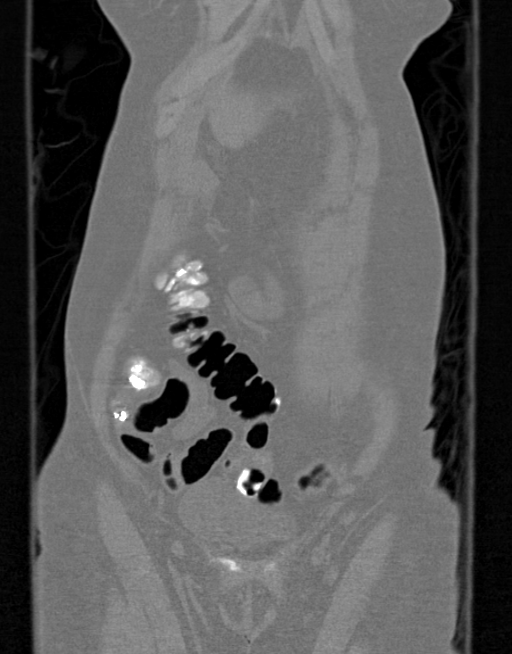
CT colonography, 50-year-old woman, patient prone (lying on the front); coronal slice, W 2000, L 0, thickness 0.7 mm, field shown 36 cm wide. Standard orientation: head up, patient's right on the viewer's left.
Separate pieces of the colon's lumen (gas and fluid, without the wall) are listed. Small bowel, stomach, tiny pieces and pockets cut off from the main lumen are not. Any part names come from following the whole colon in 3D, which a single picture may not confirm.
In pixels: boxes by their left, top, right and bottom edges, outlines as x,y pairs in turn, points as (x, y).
The open lumen of the colon shows in 8 places.
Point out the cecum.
On the patient's right, (l=114, t=412, r=127, b=421), 0.7 cm wide, fluid-filled, almost no gas, contrast-tagged, about 1690 HU; on the patient's right, (l=125, t=359, r=161, b=389), 1.9 cm wide, filled with fluid, tagged bright, near 700 HU.
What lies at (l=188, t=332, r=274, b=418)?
Transverse colon, 2.1 cm wide, gas-filled; some tagged residue lies along the wall.
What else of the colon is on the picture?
Transverse colon, on the patient's right, outline (178,262,200,263,201,267,198,271,205,274,206,279,202,283,198,284,179,281,173,289,158,287,156,282,162,276,165,276,168,280,175,278,175,272,177,268,174,265), 1.5 cm wide, fluid-filled, almost no gas, tagged bright, near 490 HU.
Transverse colon, on the patient's right, (l=171, t=290, r=208, b=308), 1.2 cm wide, fluid-filled, almost no gas, contrast-tagged, about 520 HU.
Transverse colon, on the patient's right, (l=172, t=317, r=206, b=330), 0.7 cm wide, gas only.
Sigmoid colon, near the midline, (l=235, t=470, r=263, b=494), 1.5 cm wide, part gas, part fluid.
Sigmoid colon, near the midline, (l=259, t=480, r=279, b=501), 1.0 cm wide, gas only.